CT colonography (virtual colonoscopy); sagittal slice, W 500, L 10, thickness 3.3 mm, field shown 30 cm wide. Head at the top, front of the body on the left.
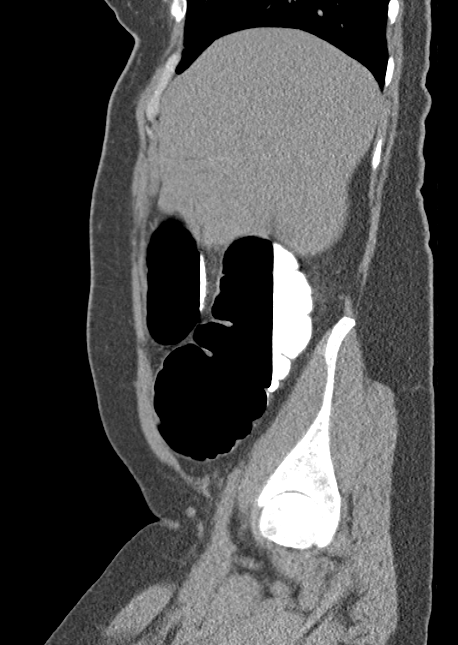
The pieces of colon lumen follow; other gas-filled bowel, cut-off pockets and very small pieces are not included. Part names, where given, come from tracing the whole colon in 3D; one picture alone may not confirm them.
Positions are pixels; a box gives two corners and an outline is an SVG path.
Position: supine, as the fluid layers on the back side.
The plane lies 9 cm right of the midline. Colon lumen: 2 pieces.
1. Transverse colon: x1=148 y1=227 x2=204 y2=343; 3.7 cm wide; about 5% fluid, contrast-tagged, about 710 HU, up to 5 mm deep, fluid at x1=198 y1=261 x2=204 y2=308.
2. Ascending colon near the cecum: outline M252 239L278 245L295 259L294 269L302 274L309 288L310 338L295 357L288 358L287 374L265 396L260 415L249 420L247 433L236 436L226 451L216 452L212 457H194L174 448L162 434L163 420L155 406L156 382L165 368V360L178 348L191 345L207 358L216 355L198 343L195 334L199 327L210 323L228 329L235 326L228 318L215 316L213 309L222 293V279L230 275L224 270L228 250L239 241Z; 6.1 cm wide; fluid fills about 20%, tagged bright, near 640 HU, up to 33 mm deep, fluid at x1=263 y1=244 x2=311 y2=393.